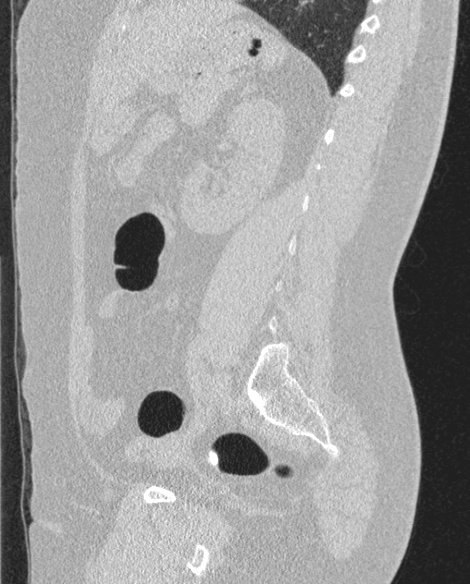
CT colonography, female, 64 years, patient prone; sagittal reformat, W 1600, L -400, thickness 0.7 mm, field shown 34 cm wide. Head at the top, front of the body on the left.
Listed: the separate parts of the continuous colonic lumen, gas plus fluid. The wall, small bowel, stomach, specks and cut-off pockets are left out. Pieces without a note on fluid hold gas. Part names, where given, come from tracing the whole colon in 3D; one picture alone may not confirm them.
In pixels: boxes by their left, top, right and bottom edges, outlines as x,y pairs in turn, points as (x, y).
The plane lies 4 cm left of the midline. The open lumen of the colon shows in 3 places.
| Part | Place | Width | Content |
| --- | --- | --- | --- |
| transverse colon | (l=115, t=212, r=163, b=290) | 3.3 cm | gas |
| sigmoid colon | (l=138, t=391, r=182, b=436) | 2.9 cm | gas |
| sigmoid colon near the rectum | (l=214, t=434, r=267, b=474) | 2.8 cm | gas-filled; some tagged residue lies along the wall |